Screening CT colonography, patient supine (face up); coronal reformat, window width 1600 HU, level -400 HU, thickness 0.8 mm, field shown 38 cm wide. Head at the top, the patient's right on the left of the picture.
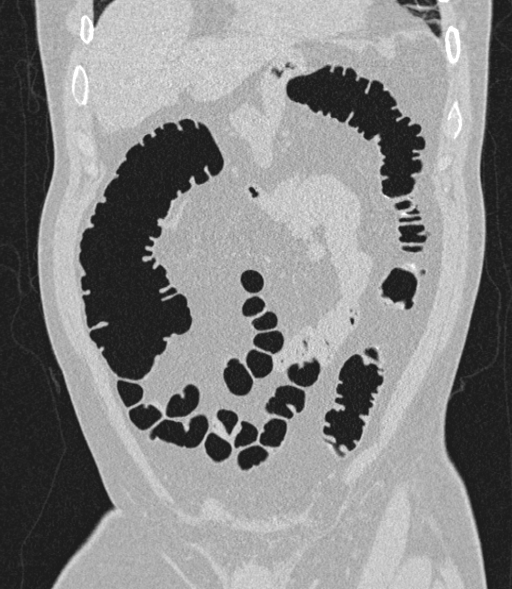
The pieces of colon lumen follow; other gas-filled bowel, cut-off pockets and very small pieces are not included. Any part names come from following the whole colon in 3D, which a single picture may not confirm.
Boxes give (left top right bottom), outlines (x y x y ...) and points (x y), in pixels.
The open lumen of the colon shows in 5 places.
1. Stretch from the right colic (hepatic) flexure to the cecum, on the patient's right: outline (185 119 198 130 204 125 222 166 212 174 206 164 205 181 197 183 191 174 190 186 176 190 166 214 156 219 159 235 149 235 152 245 144 246 151 253 141 261 153 258 151 268 165 270 168 284 158 292 175 291 160 300 184 297 190 324 182 333 163 336 165 346 149 370 131 379 112 369 105 347 90 336 109 322 88 325 83 296 91 290 82 288 81 241 94 227 97 204 107 201 105 191 119 177 128 151 143 147 144 137 153 138 164 124 182 131 179 122); 5.1 cm wide; gas only.
2. Descending colon running into the left colic (splenic) flexure, on the patient's left: outline (326 66 331 73 341 67 343 77 352 69 356 82 368 81 366 95 378 82 395 102 390 107 400 114 395 121 407 117 408 127 419 125 415 136 424 145 413 148 418 154 410 158 421 165 410 173 413 184 406 194 384 194 382 181 389 176 381 173 386 155 380 134 366 138 351 126 352 110 341 121 288 95 289 81); 3.0 cm wide; gas only.
3. Sigmoid colon, on the patient's left: outline (354 355 361 358 364 366 374 365 382 381 375 387 376 392 369 393 373 399 368 400 371 405 367 408 367 414 358 415 363 424 359 438 352 440 354 447 349 450 344 443 339 443 337 449 334 444 337 442 336 438 324 432 325 426 331 426 326 420 326 414 332 409 338 413 346 408 336 401 343 397 337 388 343 383 339 379 341 369); 2.4 cm wide; gas only.
4. Junction of the sigmoid and descending colon, on the patient's left: outline (395 268 411 273 416 281 415 289 410 299 412 303 409 307 406 307 406 302 404 300 401 299 394 301 384 295 382 285 391 271); 2.2 cm wide; gas-filled, no fluid.
5. Descending colon, on the patient's left: (399 225 425 241); 1.2 cm wide; filled with gas.